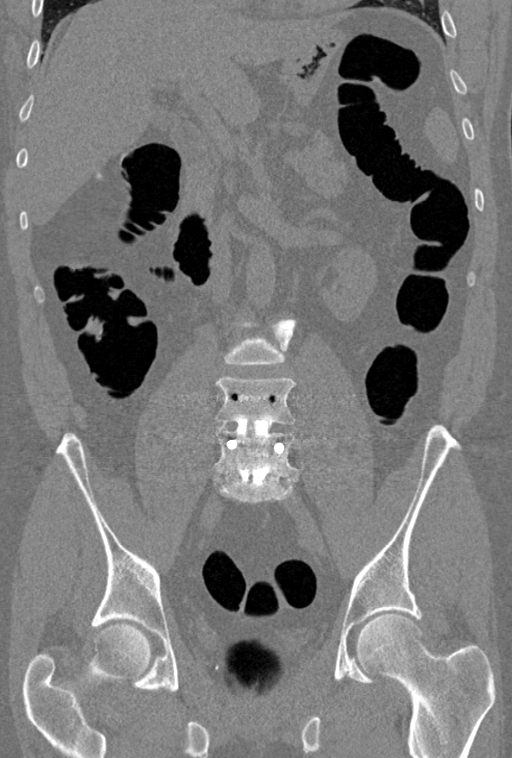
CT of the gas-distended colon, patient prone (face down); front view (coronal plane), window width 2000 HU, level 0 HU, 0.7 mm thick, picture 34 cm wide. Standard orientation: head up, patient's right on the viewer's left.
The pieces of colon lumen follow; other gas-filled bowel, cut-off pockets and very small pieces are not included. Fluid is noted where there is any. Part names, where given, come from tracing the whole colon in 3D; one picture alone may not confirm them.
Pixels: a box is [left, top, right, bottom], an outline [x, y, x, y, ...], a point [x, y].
The open lumen of the colon shows in 10 places.
Ascending colon near the cecum, on the patient's right, at outline [65, 267, 71, 272, 95, 269, 92, 276, 98, 280, 118, 276, 122, 286, 109, 286, 106, 294, 116, 301, 124, 290, 129, 290, 145, 308, 144, 316, 128, 314, 126, 323, 138, 327, 150, 321, 155, 327, 154, 356, 139, 385, 127, 395, 110, 394, 116, 390, 97, 381, 99, 375, 91, 371, 80, 349, 81, 334, 93, 336, 98, 343, 105, 335, 103, 326, 107, 321, 90, 314, 78, 330, 69, 324, 67, 303, 80, 301, 85, 294, 74, 293, 61, 300, 54, 275, 58, 268]: 3.7 cm wide. Transverse colon running into the hepatic flexure, on the patient's right, at [122, 144, 180, 229]: 3.4 cm wide. Sigmoid colon, near the midline, at [203, 552, 245, 609]: 2.4 cm wide. Rectum, near the midline, at outline [242, 643, 246, 645, 252, 644, 258, 650, 265, 651, 269, 654, 272, 661, 275, 662, 273, 663, 273, 667, 270, 667, 270, 669, 267, 668, 267, 671, 261, 675, 260, 673, 257, 673, 253, 676, 255, 678, 251, 677, 247, 683, 237, 674, 236, 670, 232, 668, 232, 665, 229, 665, 229, 659, 234, 655, 233, 651]: 2.1 cm wide. Sigmoid colon, near the midline, at [245, 583, 276, 614]: 1.9 cm wide. Rectosigmoid region at [275, 560, 315, 607]: 2.3 cm wide. Descending colon near the splenic flexure, on the patient's left, at outline [344, 83, 371, 90, 378, 111, 384, 113, 382, 124, 392, 129, 401, 156, 412, 159, 415, 169, 428, 170, 453, 184, 461, 194, 466, 207, 466, 235, 442, 268, 428, 270, 415, 266, 415, 253, 421, 246, 443, 245, 437, 239, 418, 237, 411, 225, 413, 207, 425, 201, 431, 190, 412, 201, 388, 198, 375, 185, 374, 175, 363, 172, 356, 156, 345, 147, 339, 129, 339, 109, 351, 104, 340, 103, 339, 87]: 3.2 cm wide. Splenic flexure, on the patient's left, at [339, 35, 418, 88]: 2.7 cm wide. Descending colon, on the patient's left, at [366, 345, 416, 418]: 3.2 cm wide. Descending colon, on the patient's left, at [397, 275, 447, 331]: 3.3 cm wide.